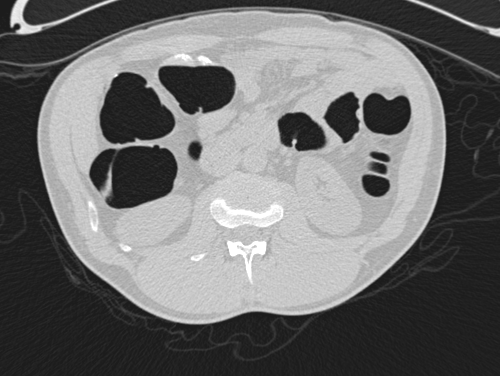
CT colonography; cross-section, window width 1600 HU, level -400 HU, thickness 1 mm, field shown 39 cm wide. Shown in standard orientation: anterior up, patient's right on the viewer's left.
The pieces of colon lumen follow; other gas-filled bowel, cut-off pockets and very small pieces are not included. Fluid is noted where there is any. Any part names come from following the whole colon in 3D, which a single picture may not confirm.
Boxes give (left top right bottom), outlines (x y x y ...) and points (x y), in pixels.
Patient prone: fluid settles along the anterior wall.
The slice lies about 7 cm above the iliac crests. Colon lumen: 7 pieces.
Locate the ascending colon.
On the patient's right, (90 145 176 207), 4.3 cm wide.
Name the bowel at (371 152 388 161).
Descending colon, 0.5 cm wide.
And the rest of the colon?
Transverse colon near the right colic (hepatic) flexure, on the patient's right, (100 73 174 143), 4.2 cm wide.
Transverse colon, on the patient's right, (159 54 234 113), 3.9 cm wide, 15% of it is fluid, about 170 HU, up to 11 mm deep, fluid at (162 54 218 67).
Descending colon, on the patient's left, (363 94 409 134), 2.6 cm wide.
Descending colon, on the patient's left, (363 175 388 195), 1.5 cm wide.
Descending colon, on the patient's left, (372 163 385 172), 0.7 cm wide.